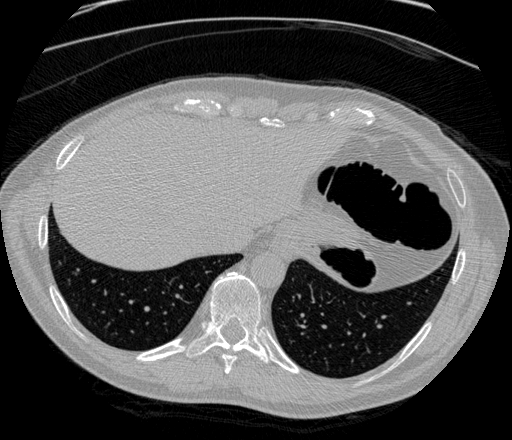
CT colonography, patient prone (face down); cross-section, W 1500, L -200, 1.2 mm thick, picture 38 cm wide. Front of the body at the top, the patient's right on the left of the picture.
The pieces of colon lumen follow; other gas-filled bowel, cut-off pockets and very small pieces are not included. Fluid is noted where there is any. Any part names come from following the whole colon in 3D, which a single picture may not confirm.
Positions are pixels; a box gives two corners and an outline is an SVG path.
Height: about 21 cm above the iliac crests. Colon lumen: 2 pieces.
Transverse colon near the splenic flexure, on the patient's left, at x1=318 y1=167 x2=334 y2=193: 0.8 cm wide. Splenic flexure running into the transverse colon, on the patient's left, at outline M356 162L360 167L366 163L380 170L382 176L393 179L395 183L390 189L394 191L398 185L402 188L398 197L402 203L407 200L406 189L410 184L427 187L449 217L448 239L430 249L405 245L398 238L390 242L358 225L340 203L328 200L335 172Z: 3.8 cm wide.